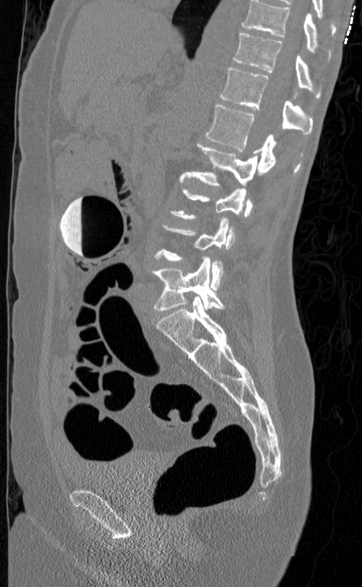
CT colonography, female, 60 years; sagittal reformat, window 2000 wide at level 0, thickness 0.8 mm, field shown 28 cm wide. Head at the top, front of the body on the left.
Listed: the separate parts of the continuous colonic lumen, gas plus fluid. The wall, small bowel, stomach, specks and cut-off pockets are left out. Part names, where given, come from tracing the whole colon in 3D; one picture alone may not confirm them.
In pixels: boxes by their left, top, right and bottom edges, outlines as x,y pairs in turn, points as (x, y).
Position: prone (lying on the front), as the fluid layers on the anterior side.
The plane lies in the midline. 7 separate pieces of colon lumen.
1. Transverse colon: (l=60, t=196, r=122, b=256); 4.7 cm wide; 35% of it is fluid, tagged bright, near 780 HU, up to 20 mm deep, fluid at (l=60, t=197, r=84, b=254).
2. Sigmoid colon: (l=64, t=405, r=132, b=460); 3.0 cm wide; gas-filled, no fluid.
3. Sigmoid colon: outline (110,297,120,297,130,306,157,366,157,371,153,374,146,375,128,367,116,356,105,339,100,325,100,308); 2.9 cm wide; gas-filled, no fluid.
4. Sigmoid colon: (l=103, t=371, r=134, b=410); 1.8 cm wide; no fluid.
5. Sigmoid colon: (l=151, t=383, r=200, b=421); 2.0 cm wide; gas only.
6. Rectum near the sigmoid colon: outline (229,425,244,431,254,455,254,473,247,490,216,503,189,505,177,513,158,513,153,498,160,477,185,453,196,448,215,448,216,434); 4.5 cm wide; gas-filled, no fluid.
7. Sigmoid colon: outline (209,405,211,405,214,408,215,415,211,419,211,423,209,424,207,431,200,437,194,437,192,432,193,425,199,420,199,416,206,408,206,406); 1.1 cm wide; gas only.